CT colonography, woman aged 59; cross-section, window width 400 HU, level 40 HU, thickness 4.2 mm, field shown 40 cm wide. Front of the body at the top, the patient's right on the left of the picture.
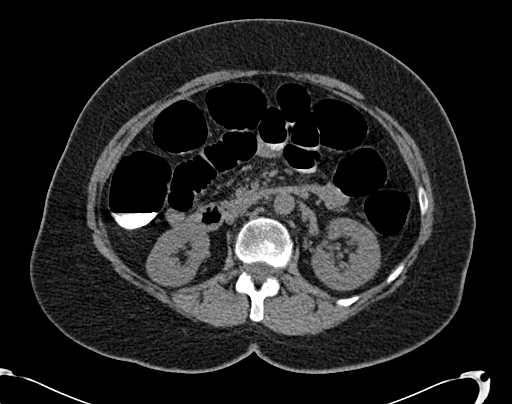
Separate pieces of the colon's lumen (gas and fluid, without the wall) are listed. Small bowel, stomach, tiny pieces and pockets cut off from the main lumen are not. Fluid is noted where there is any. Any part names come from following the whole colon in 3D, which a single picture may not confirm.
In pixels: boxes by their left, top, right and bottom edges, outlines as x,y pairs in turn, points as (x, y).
The fluid lies against the back wall of the bowel, so the patient is supine (lying on the back).
Height: about 10 cm above the iliac crests. The open lumen of the colon shows in 6 places.
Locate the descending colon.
On the patient's left, (l=365, t=192, r=405, b=232), 2.2 cm wide.
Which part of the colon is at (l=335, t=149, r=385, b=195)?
Transverse colon, 3.0 cm wide.
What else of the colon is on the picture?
Ascending colon, on the patient's right, (l=111, t=153, r=169, b=228), 4.0 cm wide, about 15% fluid, contrast-tagged, about 860 HU, up to 14 mm deep, fluid at (l=114, t=211, r=155, b=228).
Transverse colon near the right colic (hepatic) flexure, on the patient's right, (l=155, t=101, r=205, b=151), 3.5 cm wide.
Transverse colon, near the midline, (l=208, t=84, r=264, b=128), 3.4 cm wide.
Transverse colon, on the patient's left, (l=316, t=100, r=365, b=148), 3.3 cm wide.
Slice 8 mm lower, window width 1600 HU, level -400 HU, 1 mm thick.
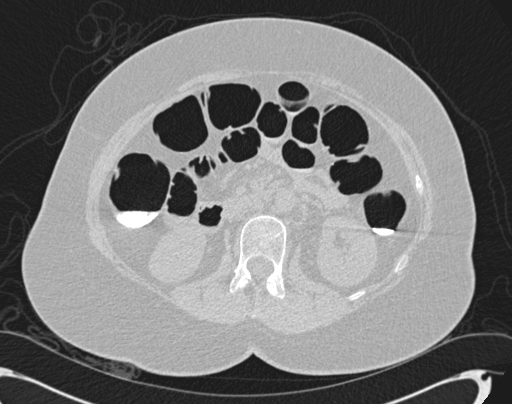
The open lumen of the colon shows in 6 places.
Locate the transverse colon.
On the patient's right, (l=153, t=96, r=207, b=150), 3.5 cm wide; near the midline, (l=208, t=84, r=260, b=129), 3.2 cm wide; on the patient's left, (l=321, t=106, r=367, b=155), 3.3 cm wide; on the patient's left, (l=330, t=156, r=381, b=194), 2.3 cm wide.
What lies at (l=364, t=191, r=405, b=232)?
Descending colon, 2.3 cm wide, gas, with bright residue at its wall.
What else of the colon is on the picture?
Ascending colon, on the patient's right, (l=110, t=153, r=169, b=227), 4.0 cm wide, about 20% fluid, tagged bright, near 950 HU, up to 20 mm deep, fluid at (l=112, t=203, r=157, b=227).
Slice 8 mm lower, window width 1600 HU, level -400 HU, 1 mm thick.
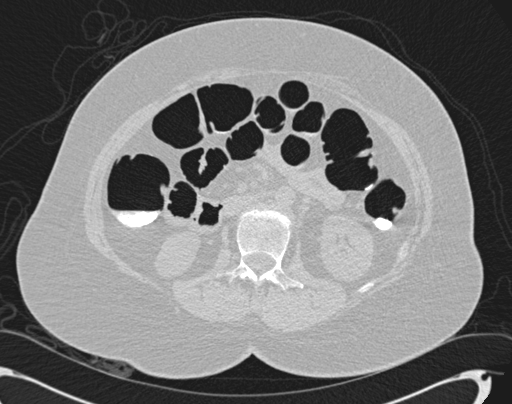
Colon lumen: 5 pieces.
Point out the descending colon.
On the patient's left, (l=365, t=180, r=404, b=220), 2.1 cm wide, gas-filled; some tagged residue lies along the wall.
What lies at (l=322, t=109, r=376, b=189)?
Transverse colon, 3.3 cm wide.
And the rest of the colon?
Ascending colon, on the patient's right, (l=108, t=154, r=168, b=226), 4.0 cm wide, about 15% fluid, tagged bright, near 850 HU, up to 15 mm deep, fluid at (l=112, t=208, r=158, b=226).
Transverse colon, on the patient's right, (l=153, t=94, r=202, b=147), 3.1 cm wide.
Transverse colon, on the patient's right, (l=197, t=84, r=252, b=132), 3.2 cm wide.